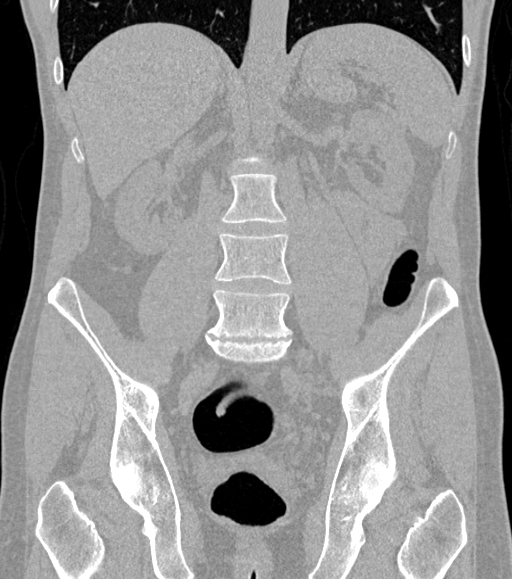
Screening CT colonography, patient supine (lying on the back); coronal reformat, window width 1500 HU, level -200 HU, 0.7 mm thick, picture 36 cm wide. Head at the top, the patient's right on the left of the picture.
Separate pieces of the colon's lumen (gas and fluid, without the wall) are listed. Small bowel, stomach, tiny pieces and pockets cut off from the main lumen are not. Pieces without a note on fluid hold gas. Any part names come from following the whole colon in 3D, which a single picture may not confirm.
Positions are pixels; a box gives two corners and an outline is an SVG path.
3 separate pieces of colon lumen.
Sigmoid colon near the rectum, near the midline, at x1=193 y1=387 x2=272 y2=452: 3.3 cm wide. Rectum, near the midline, at x1=211 y1=472 x2=285 y2=525: 3.4 cm wide. Sigmoid-descending junction, on the patient's left, at outline M408 250L415 251L417 256L415 260L416 269L410 273L413 275V280L409 284L410 289L402 302L395 305H388L384 302L383 298L389 275L397 259Z: 1.6 cm wide.